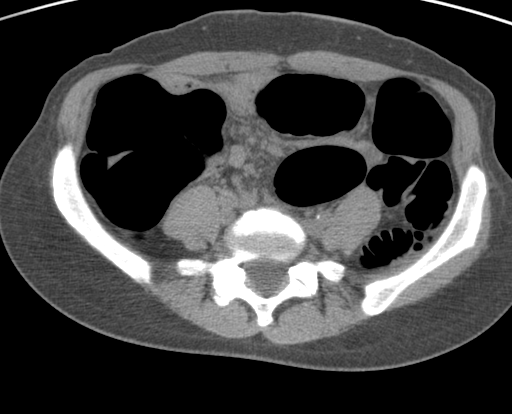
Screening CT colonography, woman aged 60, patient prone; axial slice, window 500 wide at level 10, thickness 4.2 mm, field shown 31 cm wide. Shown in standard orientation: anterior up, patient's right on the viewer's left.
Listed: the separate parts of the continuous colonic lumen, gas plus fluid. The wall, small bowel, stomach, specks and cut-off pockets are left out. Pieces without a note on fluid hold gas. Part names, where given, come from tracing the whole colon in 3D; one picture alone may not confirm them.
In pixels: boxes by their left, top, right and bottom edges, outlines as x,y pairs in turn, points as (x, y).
The slice lies about 2 cm below the top of the iliac crests. 7 separate pieces of colon lumen.
1. Cecum near the ascending colon, on the patient's right: outline (133,76,156,83,171,97,209,92,223,109,217,128,220,142,216,147,211,149,185,131,181,133,181,141,192,150,200,167,169,198,160,217,146,228,113,221,85,184,82,174,83,163,89,156,103,159,102,173,107,174,137,152,130,146,109,153,91,147,88,142,101,91); 4.2 cm wide.
2. Transverse colon, on the patient's left: (l=267, t=76, r=362, b=134); 3.3 cm wide.
3. Sigmoid colon, on the patient's left: (l=276, t=147, r=364, b=204); 3.1 cm wide.
4. Sigmoid-descending junction, on the patient's left: outline (391,158,400,159,410,168,418,163,423,164,416,175,399,192,396,200,389,204,384,197,385,186,381,183,373,187,370,185,368,177,374,169,388,165); 1.6 cm wide.
5. Descending colon, on the patient's left: outline (396,230,402,233,406,240,406,247,401,250,398,249,386,260,382,259,371,246,371,244,374,239,377,239,382,245,385,245,386,240,383,236,383,233,386,233,390,244,393,247,395,247,397,245,395,238); 0.8 cm wide.
6. Transverse colon, on the patient's left: (l=374, t=80, r=449, b=156); 3.4 cm wide.
7. Sigmoid-descending junction, on the patient's left: outline (434,162,441,163,446,168,450,191,448,196,442,200,444,207,439,217,436,220,429,220,422,227,415,226,408,217,407,209,417,199,417,186,429,166); 1.8 cm wide.